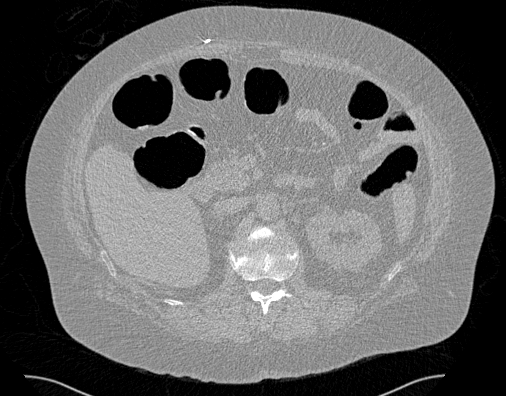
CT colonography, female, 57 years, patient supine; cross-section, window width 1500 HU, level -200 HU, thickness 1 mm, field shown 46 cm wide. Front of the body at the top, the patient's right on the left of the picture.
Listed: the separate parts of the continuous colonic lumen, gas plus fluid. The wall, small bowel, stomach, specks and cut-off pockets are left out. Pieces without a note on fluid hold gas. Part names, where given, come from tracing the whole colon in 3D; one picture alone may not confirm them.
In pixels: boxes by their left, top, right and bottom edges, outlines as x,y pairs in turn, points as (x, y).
The slice lies about 10 cm above the top of the iliac crests. The open lumen of the colon shows in 7 places.
Transverse colon, on the patient's right, at (l=113, t=75, r=172, b=127): 4.2 cm wide. Transverse colon near the right colic (hepatic) flexure, on the patient's right, at (l=134, t=132, r=204, b=188): 4.5 cm wide, gas-filled; some tagged residue lies along the wall. Transverse colon, on the patient's right, at (l=180, t=59, r=229, b=99): 3.4 cm wide. Transverse colon, on the patient's right, at (l=191, t=127, r=203, b=138): 0.6 cm wide. Transverse colon, near the midline, at (l=245, t=68, r=287, b=113): 3.4 cm wide. Transverse colon, on the patient's left, at (l=349, t=81, r=387, b=119): 3.0 cm wide. Descending colon, on the patient's left, at outline (403,146,411,147,416,154,414,169,412,171,407,169,404,172,404,178,400,181,394,181,389,187,384,188,378,194,373,195,362,190,362,183,366,181,368,176,375,172,390,154): 2.2 cm wide.
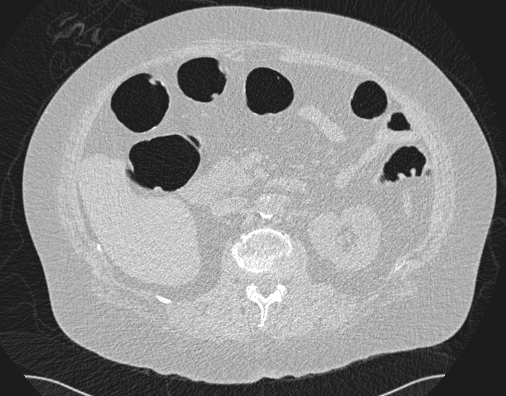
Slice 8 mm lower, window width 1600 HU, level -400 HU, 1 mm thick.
6 separate pieces of colon lumen.
Transverse colon, on the patient's right, at (l=111, t=74, r=168, b=131): 4.3 cm wide. Transverse colon running into the right colic (hepatic) flexure, on the patient's right, at (l=129, t=135, r=199, b=190): 4.6 cm wide. Transverse colon, on the patient's right, at (l=178, t=58, r=225, b=101): 3.6 cm wide. Transverse colon, near the midline, at (l=246, t=68, r=292, b=114): 3.8 cm wide. Transverse colon, on the patient's left, at (l=351, t=81, r=386, b=118): 2.9 cm wide. Descending colon, on the patient's left, at (l=384, t=147, r=424, b=180): 2.0 cm wide.
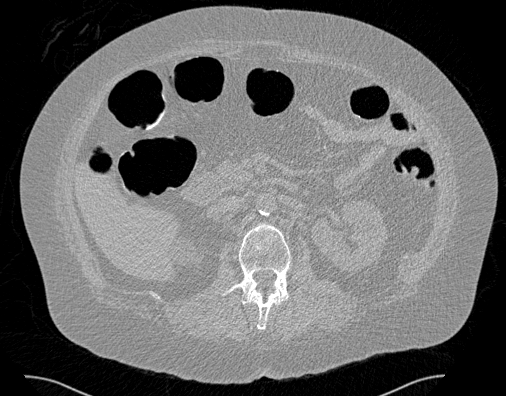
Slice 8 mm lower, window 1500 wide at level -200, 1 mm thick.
Colon lumen: 7 pieces.
Right colic (hepatic) flexure running into the ascending colon, on the patient's right, at outline (98,148,100,153,107,154,110,158,111,163,105,171,95,170,90,165,90,160,96,154,94,151,96,151): 1.6 cm wide. Transverse colon, on the patient's right, at (l=108, t=70, r=163, b=127): 4.4 cm wide, gas, with bright residue at its wall. Transverse colon running into the right colic (hepatic) flexure, on the patient's right, at (l=118, t=137, r=195, b=195): 4.4 cm wide, gas, with bright residue at its wall. Transverse colon, on the patient's right, at (l=175, t=57, r=223, b=101): 3.8 cm wide. Transverse colon, near the midline, at (l=247, t=69, r=293, b=115): 3.6 cm wide. Transverse colon, on the patient's left, at (l=351, t=86, r=388, b=118): 2.8 cm wide. Descending colon, on the patient's left, at outline (417,148,428,155,433,168,432,172,427,176,422,176,418,178,417,176,420,172,420,168,418,166,415,164,411,165,409,167,410,170,408,171,408,169,400,160,398,162,398,165,401,171,399,171,396,169,396,165,394,162,396,158,399,158,402,152,406,150,411,151,412,149,414,150): 1.4 cm wide.